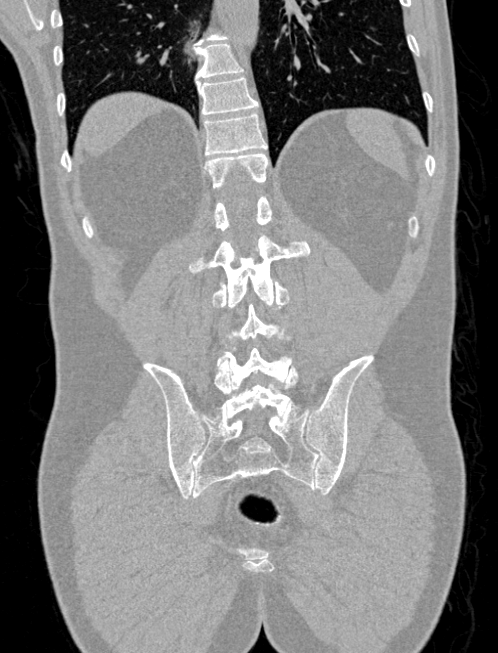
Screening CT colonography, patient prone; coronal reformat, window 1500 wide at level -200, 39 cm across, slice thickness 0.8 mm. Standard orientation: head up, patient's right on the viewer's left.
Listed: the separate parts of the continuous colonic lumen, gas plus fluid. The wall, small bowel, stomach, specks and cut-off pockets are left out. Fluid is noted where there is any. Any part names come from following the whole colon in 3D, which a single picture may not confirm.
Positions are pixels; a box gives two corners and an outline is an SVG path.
Colon lumen: one piece.
| Part | Side | Place | Width | Content |
| --- | --- | --- | --- | --- |
| rectum | near the midline | x1=240 y1=495 x2=276 y2=521 | 1.8 cm | gas, with bright residue at its wall |